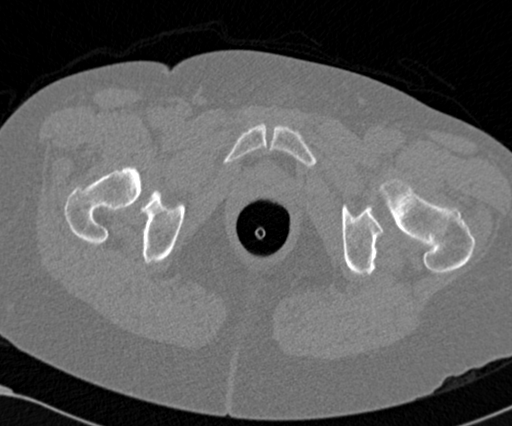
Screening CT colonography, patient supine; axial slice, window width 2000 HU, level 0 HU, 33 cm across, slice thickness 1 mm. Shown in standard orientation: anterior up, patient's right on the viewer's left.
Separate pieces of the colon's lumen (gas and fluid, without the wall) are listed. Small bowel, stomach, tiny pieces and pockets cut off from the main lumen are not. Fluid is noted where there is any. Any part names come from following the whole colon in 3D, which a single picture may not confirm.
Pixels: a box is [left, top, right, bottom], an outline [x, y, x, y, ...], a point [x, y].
Level: about 16 cm below the iliac crests. One piece of colon lumen.
Rectum, near the midline, at [237, 201, 288, 254]: 3.2 cm wide.